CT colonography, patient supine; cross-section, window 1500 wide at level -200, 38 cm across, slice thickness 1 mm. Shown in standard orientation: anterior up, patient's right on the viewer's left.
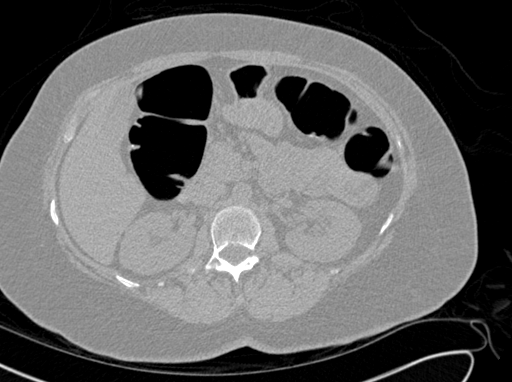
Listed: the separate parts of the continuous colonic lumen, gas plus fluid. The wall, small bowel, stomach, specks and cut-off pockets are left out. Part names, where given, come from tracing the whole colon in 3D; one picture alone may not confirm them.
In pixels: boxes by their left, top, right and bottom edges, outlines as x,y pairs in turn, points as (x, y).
Level: about 9 cm above the iliac crests. 4 separate pieces of colon lumen.
1. Hepatic flexure running into the ascending colon, on the patient's right: (l=129, t=116, r=206, b=199); 4.0 cm wide; gas only.
2. Hepatic flexure, on the patient's right: (l=138, t=65, r=211, b=119); 3.8 cm wide; no fluid.
3. Transverse colon, on the patient's left: outline (285,77,305,80,299,99,312,83,324,85,347,99,349,105,339,134,331,138,323,133,318,135,315,131,305,133,295,124,291,112,276,93,276,87); 3.4 cm wide; filled with gas.
4. Descending colon, on the patient's left: (l=345, t=127, r=388, b=176); 2.6 cm wide; filled with gas.
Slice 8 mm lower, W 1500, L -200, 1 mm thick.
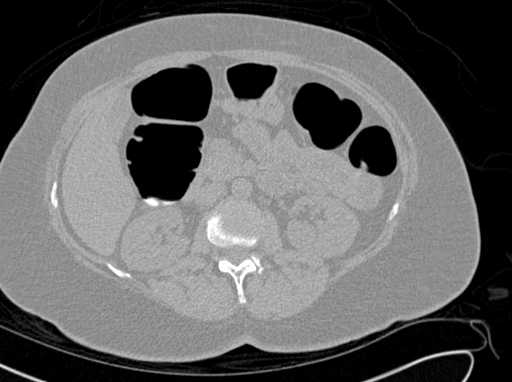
4 separate pieces of colon lumen.
1. Ascending colon near the hepatic flexure, on the patient's right: (l=127, t=124, r=202, b=206); 4.5 cm wide; about 5% fluid, tagged (340 HU), up to 8 mm deep, fluid at (l=144, t=196, r=177, b=206).
2. Transverse colon running into the hepatic flexure, on the patient's right: (l=132, t=65, r=211, b=120); 3.8 cm wide; gas-filled, no fluid.
3. Transverse colon, on the patient's left: (l=293, t=83, r=360, b=148); 3.4 cm wide; gas-filled, no fluid.
4. Descending colon, on the patient's left: (l=349, t=126, r=396, b=175); 2.6 cm wide; gas-filled, no fluid.
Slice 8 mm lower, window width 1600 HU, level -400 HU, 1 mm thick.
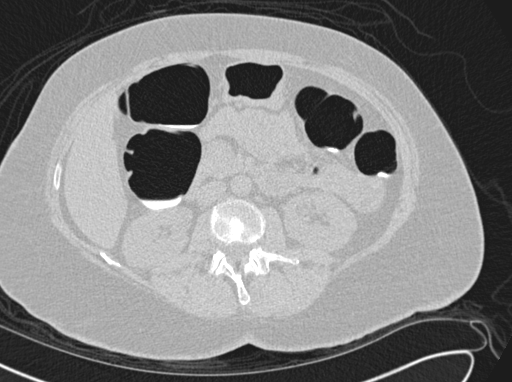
Colon lumen: 5 pieces.
1. Transverse colon near the hepatic flexure, on the patient's right: (l=119, t=93, r=126, b=113); 0.5 cm wide; filled with gas.
2. Ascending colon near the hepatic flexure, on the patient's right: (l=124, t=130, r=200, b=209); 4.7 cm wide; fluid fills about 10%, contrast-tagged, about 620 HU, up to 11 mm deep, fluid at (l=140, t=195, r=182, b=209).
3. Transverse colon running into the hepatic flexure, on the patient's right: (l=129, t=65, r=209, b=124); 4.3 cm wide; gas, with bright residue at its wall.
4. Transverse colon, on the patient's left: (l=295, t=87, r=362, b=148); 3.4 cm wide; gas, with bright residue at its wall.
5. Descending colon, on the patient's left: (l=355, t=131, r=395, b=174); 2.9 cm wide; gas-filled; some tagged residue lies along the wall.